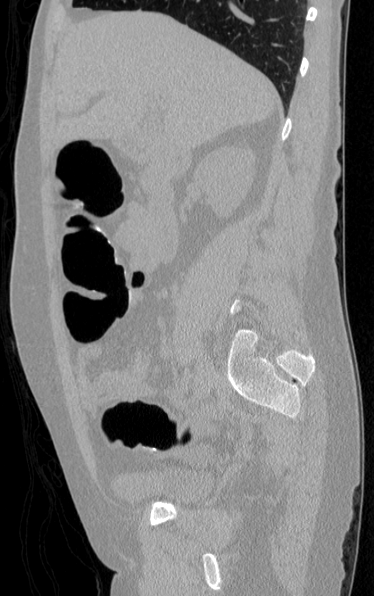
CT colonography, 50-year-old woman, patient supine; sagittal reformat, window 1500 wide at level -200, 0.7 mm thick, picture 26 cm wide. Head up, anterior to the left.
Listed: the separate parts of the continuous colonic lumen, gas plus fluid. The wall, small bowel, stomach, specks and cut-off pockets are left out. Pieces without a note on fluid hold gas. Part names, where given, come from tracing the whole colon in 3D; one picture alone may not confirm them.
Pixels: a box is [left, top, right, bottom], an outline [x, y, x, y, ...], a point [x, y].
The plane lies 4 cm right of the midline. Colon lumen: 3 pieces.
1. Hepatic flexure running into the ascending colon: [56, 141, 122, 215]; 3.5 cm wide.
2. Transverse colon: [62, 216, 127, 341]; 3.5 cm wide; gas, with bright residue at its wall.
3. Sigmoid colon: [102, 402, 176, 448]; 2.8 cm wide.